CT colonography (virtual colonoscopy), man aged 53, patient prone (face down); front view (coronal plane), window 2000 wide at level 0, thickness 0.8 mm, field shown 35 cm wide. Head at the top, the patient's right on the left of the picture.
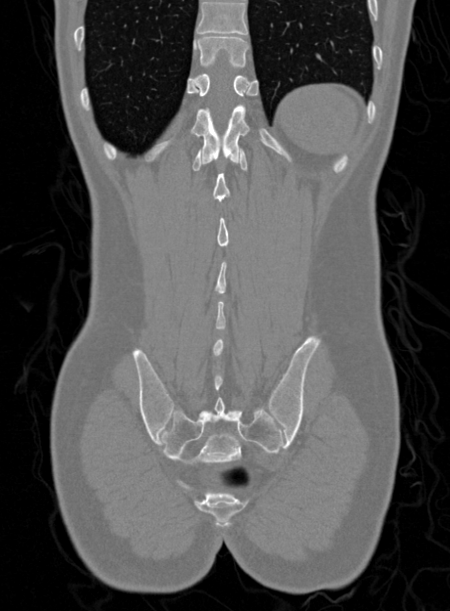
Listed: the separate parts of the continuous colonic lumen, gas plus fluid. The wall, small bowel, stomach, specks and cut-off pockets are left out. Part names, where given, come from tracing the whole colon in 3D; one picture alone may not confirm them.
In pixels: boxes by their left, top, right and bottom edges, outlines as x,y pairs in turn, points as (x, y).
One piece of colon lumen.
Rectum, near the midline, at (l=231, t=471, r=245, b=482): 0.9 cm wide, gas-filled, no fluid.